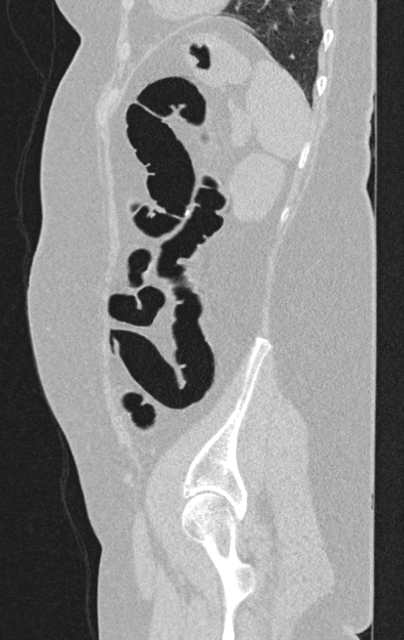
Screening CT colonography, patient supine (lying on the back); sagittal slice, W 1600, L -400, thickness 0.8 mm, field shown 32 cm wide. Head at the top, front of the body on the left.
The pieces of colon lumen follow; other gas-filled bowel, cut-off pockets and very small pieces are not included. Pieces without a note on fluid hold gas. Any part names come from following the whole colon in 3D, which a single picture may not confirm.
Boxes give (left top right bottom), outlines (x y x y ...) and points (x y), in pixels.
The plane lies 8 cm left of the midline. The open lumen of the colon shows in 6 places.
| Part | Place | Width |
| --- | --- | --- |
| stretch from the sigmoid colon to the descending colon | outline (180 287 196 295 200 305 196 322 212 354 213 371 210 384 199 399 173 408 154 397 132 376 120 354 119 341 113 336 112 345 110 336 113 330 144 337 173 370 177 387 183 389 187 380 182 369 187 365 178 363 173 330 177 305 184 302 175 294) | 2.7 cm |
| sigmoid colon | outline (128 393 134 393 141 396 141 400 139 403 140 406 143 406 146 403 152 407 154 414 152 423 147 424 145 427 137 425 133 420 132 412 129 411 124 405 124 396) | 1.5 cm |
| transverse colon near the left colic (splenic) flexure | outline (131 104 139 105 166 124 188 156 194 180 182 216 169 213 150 194 147 180 149 175 156 173 148 171 149 162 144 164 138 158 128 136 127 112) | 3.2 cm |
| transverse colon | outline (143 207 146 207 147 209 145 215 147 218 154 217 156 215 155 211 159 214 166 214 179 221 168 231 161 233 159 236 149 235 137 225 134 218) | 1.5 cm |
| left colic (splenic) flexure | outline (174 77 186 80 201 95 204 100 204 114 201 122 188 121 180 114 187 105 184 102 178 103 177 107 173 103 169 104 171 112 164 116 157 114 138 99 141 92 149 85 165 78) | 2.2 cm |
| descending colon | outline (207 177 215 183 214 188 224 200 222 206 213 211 222 221 211 235 201 234 204 241 197 243 188 257 179 256 175 260 175 264 183 269 179 274 182 278 175 281 173 278 160 275 158 271 162 245 175 237 192 216 195 208 201 206 195 201 199 189 213 187 204 183) | 2.0 cm |